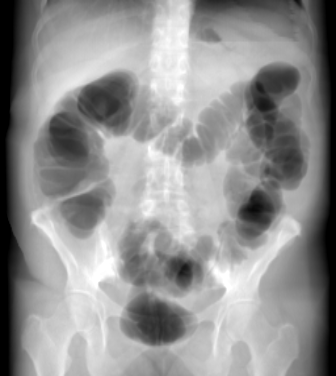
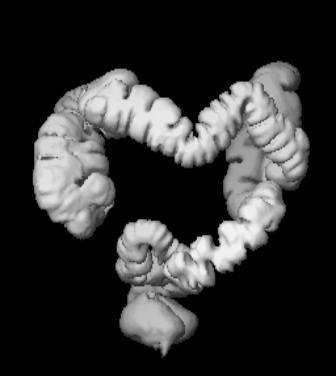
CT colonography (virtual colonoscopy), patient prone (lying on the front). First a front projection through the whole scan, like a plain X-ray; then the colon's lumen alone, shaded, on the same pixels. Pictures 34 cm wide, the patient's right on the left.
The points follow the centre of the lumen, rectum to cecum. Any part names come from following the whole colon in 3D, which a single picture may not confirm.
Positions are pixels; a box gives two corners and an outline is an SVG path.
Rectum: (x=165, y=351) to (x=157, y=321) to (x=150, y=326) to (x=170, y=329).
Rectosigmoid region: (x=170, y=329) to (x=158, y=313) to (x=153, y=287).
Sigmoid colon: (x=153, y=287) to (x=174, y=275) to (x=139, y=269) to (x=132, y=248) to (x=150, y=230) to (x=169, y=250) to (x=194, y=269) to (x=188, y=270) to (x=216, y=254).
Sigmoid-descending junction: (x=216, y=254) to (x=246, y=236) to (x=269, y=210) to (x=269, y=201).
Descending colon: (x=269, y=201) to (x=257, y=216) to (x=246, y=207) to (x=247, y=177) to (x=245, y=146) to (x=259, y=111) to (x=263, y=94).
Splenic flexure: (x=263, y=94) to (x=276, y=79) to (x=269, y=95) to (x=283, y=110).
Transverse colon: (x=283, y=110) to (x=283, y=146) to (x=279, y=175) to (x=296, y=161) to (x=271, y=133) to (x=256, y=101) to (x=226, y=116) to (x=202, y=146) to (x=169, y=139) to (x=138, y=117) to (x=106, y=103).
Hepatic flexure: (x=106, y=103) to (x=106, y=97) to (x=94, y=115).
Ascending colon: (x=94, y=115) to (x=71, y=139) to (x=68, y=148).
Upper cecum or lowest ascending colon: (x=68, y=148) to (x=58, y=182).
Cecum: (x=58, y=182) to (x=79, y=207) to (x=84, y=210).
Centerline length 156 cm. Lumen volume: 1,730 mL gas, 50 mL fluid. Most fluid lies in the cecum (40 mL). Widest in the upper cecum or lowest ascending colon, 3.8 cm. The splenic flexure is 12 cm and the hepatic flexure 10 cm above the top of the iliac crests.